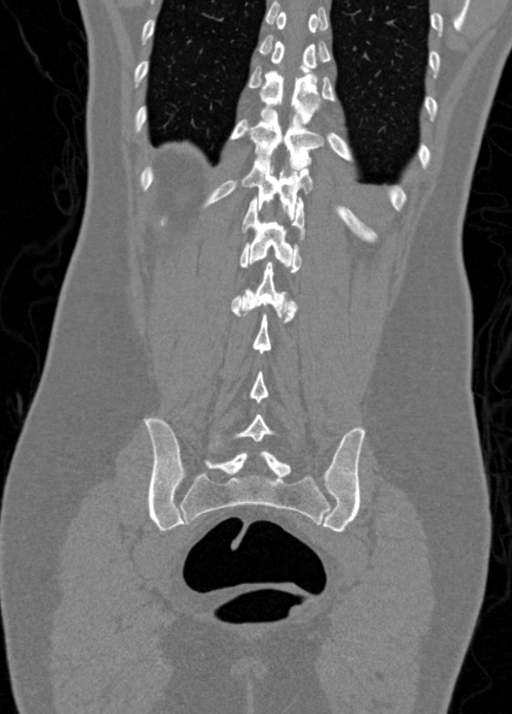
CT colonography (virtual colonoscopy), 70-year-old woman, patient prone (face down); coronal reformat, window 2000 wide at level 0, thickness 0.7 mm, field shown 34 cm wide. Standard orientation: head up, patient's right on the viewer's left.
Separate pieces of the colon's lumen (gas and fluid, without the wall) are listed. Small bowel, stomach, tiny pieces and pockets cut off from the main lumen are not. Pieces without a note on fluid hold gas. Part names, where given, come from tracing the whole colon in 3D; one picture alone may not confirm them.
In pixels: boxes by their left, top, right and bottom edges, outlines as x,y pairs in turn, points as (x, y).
2 separate pieces of colon lumen.
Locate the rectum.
Near the midline, (l=216, t=590, r=300, b=621), 2.1 cm wide.
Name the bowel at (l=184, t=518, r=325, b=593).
Sigmoid colon near the rectum, 3.7 cm wide.